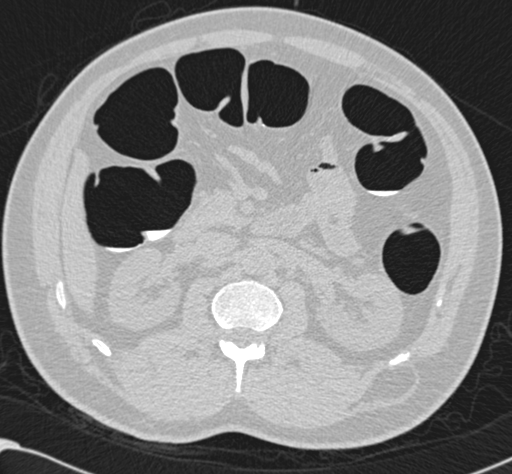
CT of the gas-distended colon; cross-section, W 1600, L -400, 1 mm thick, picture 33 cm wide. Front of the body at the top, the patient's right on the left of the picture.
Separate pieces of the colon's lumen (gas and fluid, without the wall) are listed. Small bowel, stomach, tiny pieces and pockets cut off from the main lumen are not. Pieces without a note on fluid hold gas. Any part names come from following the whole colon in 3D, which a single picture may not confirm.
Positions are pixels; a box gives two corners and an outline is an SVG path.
Position: supine, as the fluid layers on the posterior side.
Level: about 10 cm above the top of the iliac crests. 6 separate pieces of colon lumen.
Hepatic flexure running into the ascending colon, on the patient's right, at x1=84 y1=160 x2=194 y2=252: 4.3 cm wide, fluid fills about 5%, tagged bright, near 830 HU, up to 8 mm deep, fluid at x1=146 y1=228 x2=169 y2=239 and x1=104 y1=246 x2=132 y2=252. Transverse colon running into the hepatic flexure, on the patient's right, at x1=94 y1=68 x2=177 y2=159: 4.5 cm wide. Transverse colon, near the midline, at x1=176 y1=49 x2=244 y2=125: 3.4 cm wide. Transverse colon, near the midline, at x1=247 y1=61 x2=308 y2=126: 3.7 cm wide. Transverse colon, on the patient's left, at outline M357 85L377 90L405 107L425 146V155L419 158L421 171L393 194L369 192L357 175L356 157L366 145H371L375 153L385 147L382 142H399L409 132L371 134L353 124L344 112L343 97Z: 2.9 cm wide, under 5% fluid, tagged bright, near 740 HU, up to 4 mm deep, fluid at x1=369 y1=190 x2=396 y2=195. Descending colon, on the patient's left, at x1=383 y1=230 x2=439 y2=293: 3.4 cm wide.